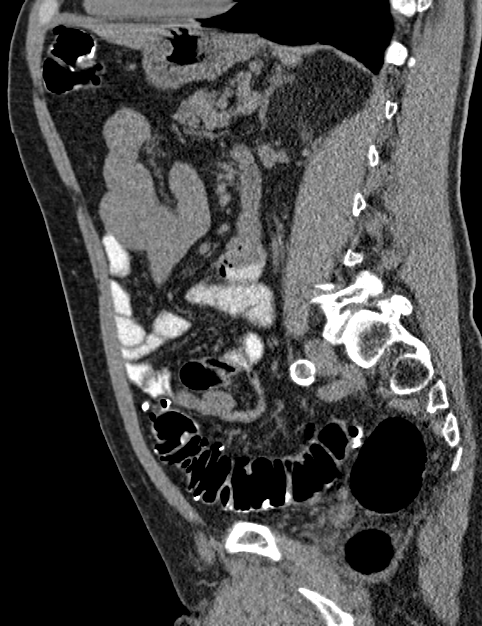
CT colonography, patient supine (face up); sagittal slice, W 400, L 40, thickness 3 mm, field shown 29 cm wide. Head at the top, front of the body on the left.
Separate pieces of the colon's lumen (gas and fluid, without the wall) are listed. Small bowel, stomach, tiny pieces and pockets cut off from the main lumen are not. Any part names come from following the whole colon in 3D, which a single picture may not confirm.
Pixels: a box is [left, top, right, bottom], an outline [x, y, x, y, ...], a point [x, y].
The plane lies 3 cm left of the midline. Colon lumen: 11 pieces.
Transverse colon at [44, 61, 72, 91]: 1.3 cm wide, gas-filled, no fluid. Transverse colon at outline [70, 30, 83, 33, 84, 35, 88, 36, 92, 43, 89, 50, 83, 52, 82, 54, 76, 55, 70, 63, 53, 52, 55, 46, 62, 44, 58, 38, 62, 33]: 1.5 cm wide, gas, with bright residue at its wall. Sigmoid colon at outline [172, 413, 176, 413, 177, 415, 183, 416, 186, 420, 189, 421, 190, 427, 183, 428, 176, 437, 165, 437, 164, 435, 160, 437, 162, 433, 161, 429, 156, 427, 157, 423, 162, 418, 165, 418, 166, 416, 171, 415]: 1.3 cm wide, no fluid. Sigmoid colon at [176, 438, 198, 460]: 0.5 cm wide, no fluid. Sigmoid colon at [193, 453, 207, 481]: 0.5 cm wide, filled with gas. Sigmoid colon at outline [215, 453, 217, 453, 217, 455, 215, 456, 213, 461, 214, 464, 218, 464, 222, 458, 226, 458, 229, 461, 229, 466, 219, 485, 216, 487, 213, 498, 205, 499, 204, 496, 208, 491, 205, 486, 200, 489, 197, 495, 195, 494, 203, 480, 205, 472, 210, 465, 213, 454]: 1.1 cm wide, filled with gas. Sigmoid colon at [233, 458, 284, 508]: 1.7 cm wide, gas, with bright residue at its wall. Sigmoid colon at outline [313, 446, 317, 446, 321, 449, 330, 459, 333, 466, 333, 473, 329, 480, 326, 480, 324, 476, 320, 476, 318, 488, 310, 491, 305, 498, 296, 498, 294, 483, 296, 464, 298, 464, 301, 469, 305, 469, 305, 462, 309, 460, 306, 456, 311, 459, 315, 466, 319, 463, 317, 456, 312, 450]: 1.4 cm wide, gas-filled, no fluid. Sigmoid colon at outline [331, 424, 332, 426, 335, 426, 338, 432, 341, 434, 344, 441, 341, 448, 341, 457, 337, 457, 337, 454, 334, 452, 333, 449, 321, 438, 321, 434, 323, 431]: 1.1 cm wide, no fluid. Rectum at [348, 534, 388, 569]: 2.1 cm wide, no fluid. Upper rectum or lowest sigmoid colon at [352, 420, 423, 509]: 3.9 cm wide, gas-filled, no fluid.